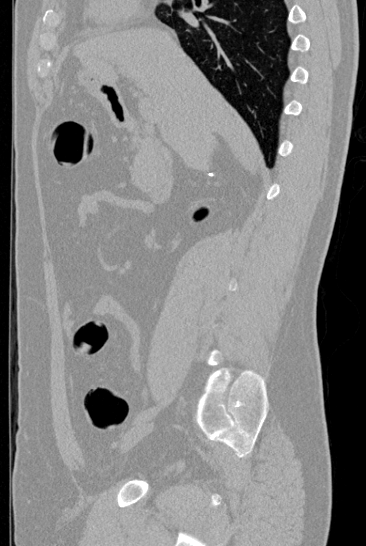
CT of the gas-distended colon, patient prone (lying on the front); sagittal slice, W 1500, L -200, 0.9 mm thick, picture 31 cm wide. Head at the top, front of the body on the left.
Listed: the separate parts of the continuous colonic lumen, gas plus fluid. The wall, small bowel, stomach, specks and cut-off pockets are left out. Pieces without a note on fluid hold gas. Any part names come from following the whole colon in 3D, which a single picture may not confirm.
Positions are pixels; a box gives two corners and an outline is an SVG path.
The plane lies 4 cm right of the midline. Colon lumen: 4 pieces.
| Part | Place | Width |
| --- | --- | --- |
| transverse colon | x1=54 y1=122 x2=83 y2=163 | 2.3 cm |
| sigmoid colon | outline M89 322H92L99 327L104 326L107 333V338L103 344L100 348L93 352H90L92 346L85 341H81L79 345H76L74 343V336L76 333L81 327Z | 1.7 cm |
| sigmoid colon | x1=85 y1=388 x2=127 y2=428 | 2.6 cm |
| ascending colon near the hepatic flexure | x1=194 y1=209 x2=207 y2=220 | 0.8 cm |